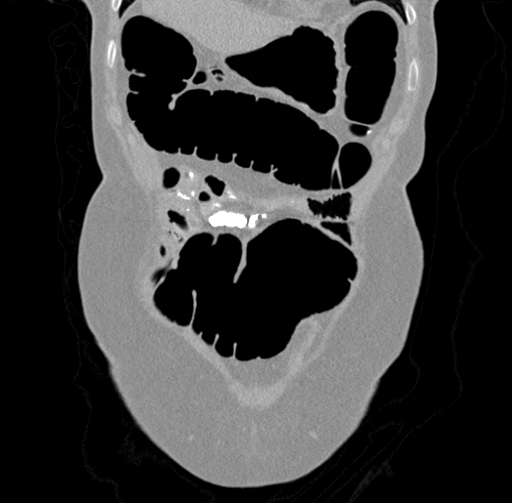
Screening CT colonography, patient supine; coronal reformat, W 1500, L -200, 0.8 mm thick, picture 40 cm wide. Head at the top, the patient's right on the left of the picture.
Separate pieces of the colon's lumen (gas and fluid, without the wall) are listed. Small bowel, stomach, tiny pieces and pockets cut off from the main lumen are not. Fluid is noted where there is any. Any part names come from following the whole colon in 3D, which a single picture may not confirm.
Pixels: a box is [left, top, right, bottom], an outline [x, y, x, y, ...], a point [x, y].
6 separate pieces of colon lumen.
1. Colonic loop, across the midline: outline [135, 16, 171, 29, 192, 48, 193, 72, 170, 94, 170, 111, 178, 97, 195, 89, 286, 104, 335, 139, 329, 186, 314, 190, 282, 181, 272, 163, 269, 171, 255, 170, 252, 159, 247, 167, 239, 165, 235, 152, 223, 162, 218, 153, 213, 159, 199, 157, 197, 145, 190, 154, 180, 147, 172, 153, 152, 147, 127, 106, 128, 94, 139, 93, 130, 88, 130, 76, 146, 76, 129, 70, 122, 53, 124, 27]; 4.9 cm wide.
2. Colonic loop, across the midline: outline [285, 219, 306, 223, 341, 244, 354, 257, 356, 270, 352, 279, 346, 279, 349, 287, 341, 300, 302, 318, 285, 346, 273, 356, 262, 358, 258, 354, 240, 360, 236, 357, 236, 341, 232, 343, 232, 353, 223, 356, 216, 349, 220, 336, 217, 332, 209, 343, 201, 330, 197, 333, 193, 328, 195, 289, 191, 290, 192, 311, 186, 325, 172, 321, 157, 306, 155, 292, 168, 271, 178, 267, 180, 252, 190, 238, 208, 234, 212, 237, 211, 246, 225, 234, 239, 241, 241, 253, 232, 278, 235, 284, 247, 264, 248, 243, 268, 226]; 7.3 cm wide.
3. Colonic loop, on the patient's left: [332, 171, 339, 187]; 0.6 cm wide.
4. Colonic loop, on the patient's left: [339, 142, 370, 187]; 2.4 cm wide.
5. Colonic loop, on the patient's left: [345, 11, 397, 123]; 3.9 cm wide.
6. Colonic loop, on the patient's left: [351, 124, 367, 134]; 0.7 cm wide.